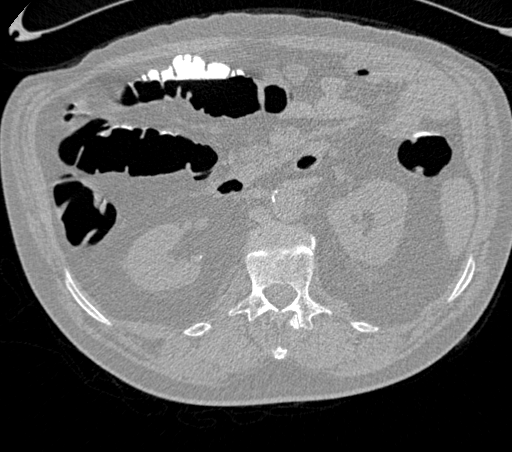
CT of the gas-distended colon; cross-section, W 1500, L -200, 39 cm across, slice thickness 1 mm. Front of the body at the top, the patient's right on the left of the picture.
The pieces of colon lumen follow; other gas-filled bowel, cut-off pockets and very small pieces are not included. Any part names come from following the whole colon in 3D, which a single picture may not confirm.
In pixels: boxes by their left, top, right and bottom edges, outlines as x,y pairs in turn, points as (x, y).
The fluid lies against the anterior wall of the bowel, so the patient is prone (face down).
Height: about 9 cm above the top of the iliac crests. 5 separate pieces of colon lumen.
| Part | Side | Place | Width | Content |
| --- | --- | --- | --- | --- |
| loop of colon | on the patient's right | outline (69,182,79,182,91,191,92,205,101,215,105,214,107,204,112,205,115,210,113,223,102,237,93,243,89,241,98,230,95,227,90,229,78,244,72,244,67,237,62,217,71,199,66,199,58,205,54,188) | 2.5 cm | gas only |
| loop of colon | on the patient's right | outline (98,119,105,121,101,127,108,127,97,131,96,136,106,138,114,129,140,129,138,137,143,139,148,129,159,135,161,131,170,131,195,145,208,146,217,158,206,171,194,171,187,161,184,167,156,174,131,175,126,164,122,171,101,172,95,168,91,173,77,166,85,147,81,145,73,164,65,162,59,152,61,143) | 3.0 cm | gas, with bright residue at its wall |
| loop of colon | on the patient's right | outline (185,54,199,56,206,63,217,62,231,70,241,70,256,86,259,107,237,117,214,116,202,106,194,107,190,89,183,97,180,84,173,96,165,93,161,98,147,101,122,102,128,86,134,96,139,97,134,84,142,75,150,70,161,71,172,64,174,57) | 3.6 cm | fluid fills about 35%, tagged (770 HU), up to 23 mm deep, fluid at (l=138, t=54, r=244, b=83) |
| loop of colon | near the midline | (l=265, t=86, r=285, b=112) | 1.5 cm | gas only |
| loop of colon | on the patient's left | (l=398, t=132, r=450, b=175) | 2.6 cm | fluid fills about 5%, tagged (570 HU), up to 5 mm deep, fluid at (l=409, t=132, r=433, b=138) |
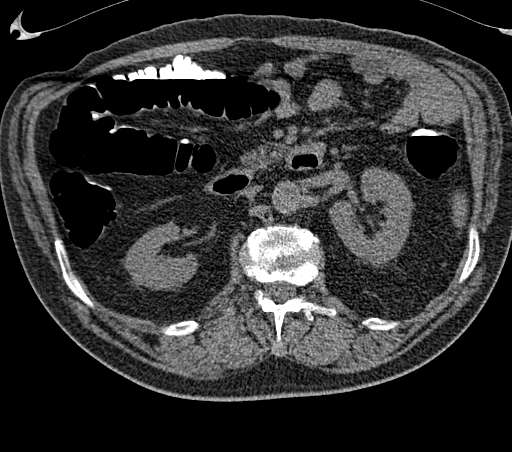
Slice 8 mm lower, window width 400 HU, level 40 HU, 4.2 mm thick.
Colon lumen: 6 pieces.
| Part | Side | Place | Width | Content |
| --- | --- | --- | --- | --- |
| loop of colon | on the patient's right | outline (87,87,93,89,103,110,85,107,90,116,86,121,112,120,106,131,112,136,128,129,143,132,148,139,172,141,175,147,170,171,95,172,82,167,85,152,76,165,64,164,56,158,51,142,61,126,62,111,75,108,77,105,70,103,69,97) | 3.1 cm | gas, with bright residue at its wall |
| loop of colon | on the patient's right | outline (58,174,76,174,88,185,106,191,112,200,112,207,104,206,103,210,107,215,114,214,100,221,99,232,88,244,82,246,76,243,71,236,72,228,66,226,69,221,63,216,55,200,63,195,65,188,54,193,52,189,52,180) | 3.2 cm | gas-filled, no fluid |
| loop of colon | on the patient's right | outline (178,56,188,58,203,71,221,74,226,80,240,80,250,92,251,85,264,88,267,106,254,112,250,94,249,114,232,118,227,114,225,95,220,113,209,113,201,105,200,89,196,107,190,98,183,103,180,92,175,95,176,106,168,98,164,105,153,102,125,112,114,112,108,106,98,86,112,82,115,76,148,67,162,68) | 2.8 cm | fluid fills about 25%, tagged (700 HU), fluid at (l=113, t=56, r=225, b=83) |
| loop of colon | on the patient's right | (l=177, t=145, r=191, b=170) | 0.8 cm | no fluid |
| loop of colon | on the patient's right | (l=193, t=146, r=213, b=170) | 1.4 cm | no fluid |
| loop of colon | on the patient's left | (l=408, t=130, r=455, b=175) | 2.9 cm | fluid fills about 10%, contrast-tagged, about 780 HU, up to 6 mm deep, fluid at (l=412, t=130, r=439, b=137) |
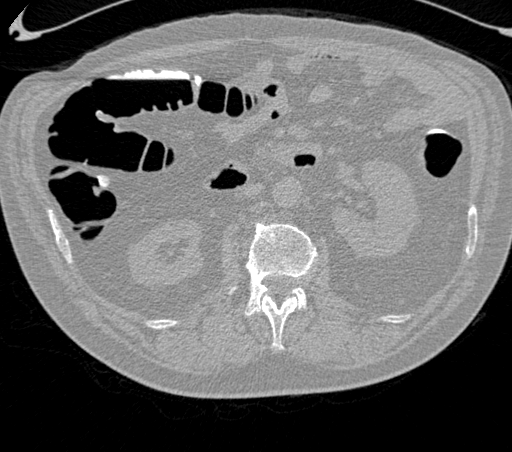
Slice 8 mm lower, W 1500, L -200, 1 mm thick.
The open lumen of the colon shows in 7 places.
| Part | Side | Place | Width | Content |
| --- | --- | --- | --- | --- |
| loop of colon | on the patient's right | outline (138,70,181,71,193,76,193,82,189,82,191,102,184,104,179,98,176,109,167,101,166,109,152,104,151,110,141,107,131,115,114,116,95,110,99,121,113,124,113,132,131,132,146,139,136,169,89,164,87,157,83,161,57,157,51,151,49,138,58,132,49,128,67,100,96,79,107,80) | 3.5 cm | 10% of it is fluid, contrast-tagged, about 670 HU, up to 10 mm deep, fluid at (l=108, t=70, r=193, b=82) |
| loop of colon | on the patient's right | outline (76,172,97,180,98,185,91,186,94,196,99,197,104,191,112,194,115,207,109,216,75,223,64,212,51,191,49,182,63,179) | 2.7 cm | gas-filled; some tagged residue lies along the wall |
| loop of colon | on the patient's right | (l=81, t=226, r=102, b=238) | 0.6 cm | gas only |
| loop of colon | on the patient's right | (l=143, t=141, r=163, b=170) | 1.3 cm | no fluid |
| loop of colon | on the patient's right | (l=198, t=82, r=225, b=112) | 1.9 cm | filled with gas |
| loop of colon | on the patient's right | (l=227, t=88, r=242, b=115) | 1.2 cm | filled with gas |
| loop of colon | on the patient's left | (l=425, t=129, r=461, b=176) | 2.4 cm | about 5% fluid, contrast-tagged, about 680 HU, up to 5 mm deep, fluid at (l=428, t=129, r=447, b=135) |